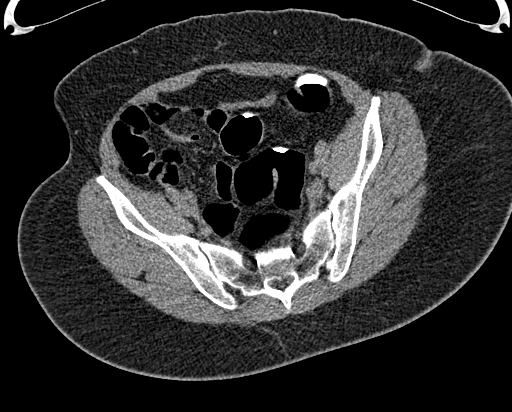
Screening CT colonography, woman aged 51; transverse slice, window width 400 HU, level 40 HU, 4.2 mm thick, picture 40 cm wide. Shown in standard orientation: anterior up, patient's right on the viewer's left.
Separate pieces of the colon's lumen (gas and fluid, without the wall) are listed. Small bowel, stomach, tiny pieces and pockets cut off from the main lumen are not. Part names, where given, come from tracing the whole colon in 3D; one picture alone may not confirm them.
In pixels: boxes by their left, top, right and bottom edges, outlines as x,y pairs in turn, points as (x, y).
Patient prone: fluid settles along the anterior wall.
The slice lies about 6 cm below the top of the iliac crests. 4 separate pieces of colon lumen.
1. Sigmoid colon, near the midline: (l=222, t=116, r=260, b=153); 2.3 cm wide; gas-filled; some tagged residue lies along the wall.
2. Sigmoid colon, near the midline: (l=235, t=150, r=303, b=207); 2.8 cm wide; gas-filled; some tagged residue lies along the wall.
3. Sigmoid colon, near the midline: (l=244, t=225, r=261, b=242); 1.0 cm wide; gas only.
4. Sigmoid colon, on the patient's left: (l=289, t=75, r=325, b=109); 1.6 cm wide; fluid fills about 30%, contrast-tagged, about 640 HU, up to 9 mm deep, fluid at (l=300, t=75, r=325, b=86).